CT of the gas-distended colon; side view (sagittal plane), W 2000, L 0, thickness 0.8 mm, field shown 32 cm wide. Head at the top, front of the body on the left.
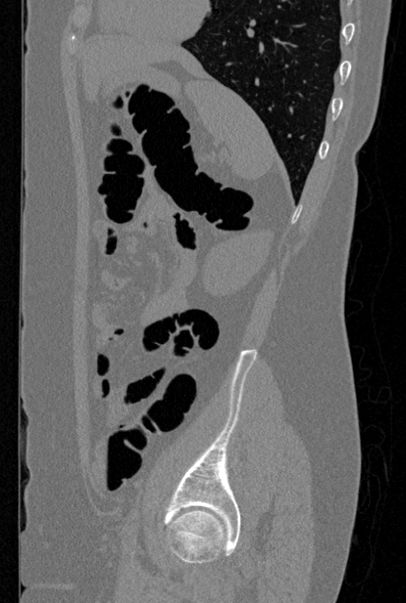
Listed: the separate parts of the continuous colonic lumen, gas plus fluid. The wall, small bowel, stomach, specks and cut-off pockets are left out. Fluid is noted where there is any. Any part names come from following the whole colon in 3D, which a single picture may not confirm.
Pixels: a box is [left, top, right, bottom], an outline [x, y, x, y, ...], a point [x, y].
Position: prone (face down), as the fluid layers on the anterior side.
The plane lies 8 cm left of the midline. 5 separate pieces of colon lumen.
1. Sigmoid colon: outline [131, 430, 138, 430, 145, 438, 145, 444, 141, 448, 136, 447, 127, 438, 122, 439, 124, 445, 140, 457, 137, 470, 129, 477, 122, 477, 119, 485, 113, 489, 95, 483, 87, 476, 86, 466, 88, 460, 94, 457, 96, 445, 119, 431]; 3.0 cm wide; fluid fills about 35%, untagged (40 HU), up to 18 mm deep, fluid at [86, 438, 108, 487].
2. Transverse colon near the left colic (splenic) flexure: [99, 139, 143, 222]; 2.6 cm wide.
3. Descending colon near the left colic (splenic) flexure: outline [141, 85, 147, 86, 148, 92, 168, 96, 173, 104, 165, 112, 176, 109, 188, 123, 185, 132, 189, 139, 181, 147, 190, 146, 197, 167, 194, 174, 202, 172, 219, 183, 220, 190, 239, 190, 251, 199, 251, 207, 242, 214, 248, 219, 243, 228, 221, 228, 216, 225, 223, 221, 220, 217, 210, 221, 205, 211, 200, 214, 197, 210, 185, 210, 160, 185, 155, 176, 157, 165, 150, 163, 142, 145, 147, 129, 138, 132, 133, 124, 136, 114, 129, 112, 132, 94]; 3.1 cm wide.
4. Sigmoid colon: [143, 417, 154, 431]; 0.5 cm wide.
5. Sigmoid-descending junction: outline [179, 375, 191, 377, 195, 384, 195, 394, 188, 410, 182, 413, 182, 420, 179, 424, 172, 429, 161, 430, 148, 412, 155, 402, 164, 398, 169, 384]; 2.3 cm wide.